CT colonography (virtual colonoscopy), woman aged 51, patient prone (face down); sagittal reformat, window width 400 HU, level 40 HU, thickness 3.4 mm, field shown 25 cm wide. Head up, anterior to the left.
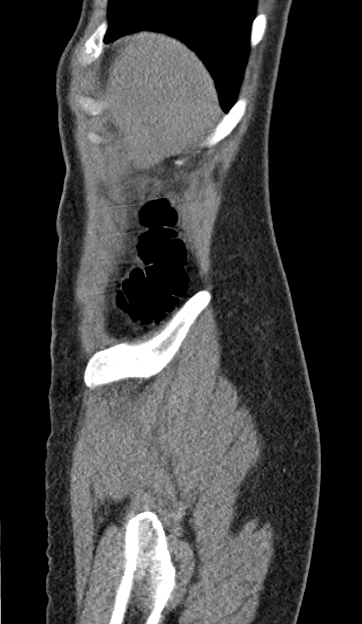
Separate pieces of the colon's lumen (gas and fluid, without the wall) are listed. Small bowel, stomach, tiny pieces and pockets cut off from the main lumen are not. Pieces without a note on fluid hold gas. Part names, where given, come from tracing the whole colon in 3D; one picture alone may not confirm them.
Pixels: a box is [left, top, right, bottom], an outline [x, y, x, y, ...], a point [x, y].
The plane lies 12 cm left of the midline. Colon lumen: one piece.
1. Transverse colon: outline [160, 203, 165, 210, 172, 212, 172, 221, 157, 226, 170, 231, 172, 235, 166, 239, 176, 240, 181, 246, 182, 262, 173, 261, 170, 265, 182, 269, 186, 282, 181, 294, 168, 294, 176, 299, 171, 308, 162, 309, 163, 315, 159, 317, 150, 315, 145, 319, 134, 312, 124, 284, 131, 280, 136, 270, 140, 270, 143, 278, 147, 279, 147, 268, 156, 264, 153, 260, 146, 262, 141, 244, 143, 236, 154, 227, 148, 213, 152, 206]; 2.5 cm wide.